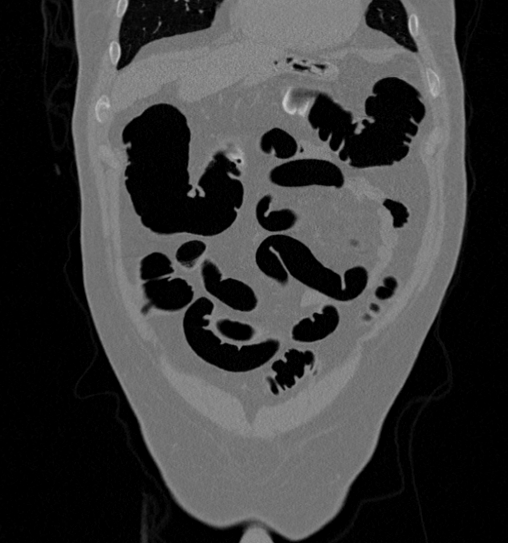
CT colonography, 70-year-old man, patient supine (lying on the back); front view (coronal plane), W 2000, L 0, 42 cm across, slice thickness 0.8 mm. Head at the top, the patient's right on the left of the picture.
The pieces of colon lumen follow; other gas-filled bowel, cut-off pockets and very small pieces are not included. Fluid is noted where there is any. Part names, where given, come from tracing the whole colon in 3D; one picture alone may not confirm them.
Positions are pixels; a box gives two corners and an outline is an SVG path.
The open lumen of the colon shows in 6 places.
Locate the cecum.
On the patient's right, outline M153 252L163 254L170 262L168 265L172 269V271L156 277L157 280L169 277L166 280L169 282L178 278L190 287L191 298L181 307L165 309L151 303L144 285L149 280L142 278L141 268L143 259Z, 2.3 cm wide.
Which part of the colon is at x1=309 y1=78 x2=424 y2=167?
Transverse colon near the left colic (splenic) flexure, 3.5 cm wide.
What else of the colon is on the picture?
Transverse colon running into the hepatic flexure, on the patient's right, outline M158 104L171 105L185 118L189 132L188 197L194 198L196 190L199 197L205 196L199 181L216 161L217 154L235 165L238 174H226L240 182L241 203L238 208L233 207L234 219L217 233L158 232L145 225L136 212L126 185L129 177L125 174L131 164L127 149L132 143L124 142L123 132L133 119Z, 4.9 cm wide.
Sigmoid colon, on the patient's left, outline M293 349L303 354L307 351L310 352L312 355V360L308 364L305 363L303 365L302 374L299 377L296 374L293 375V384L289 387L284 383L282 385L283 388L276 379L278 373L277 371L272 367L273 364L279 360L285 364L288 360L285 354Z, 1.4 cm wide.
Transverse colon, on the patient's left, x1=283 y1=90 x2=312 y2=112, 1.9 cm wide, part gas, part fluid.
Sigmoid-descending junction, on the patient's left, outline M390 278L395 282V286L390 295L383 298L378 296L376 294V291L380 287L385 288V280Z, 0.8 cm wide.